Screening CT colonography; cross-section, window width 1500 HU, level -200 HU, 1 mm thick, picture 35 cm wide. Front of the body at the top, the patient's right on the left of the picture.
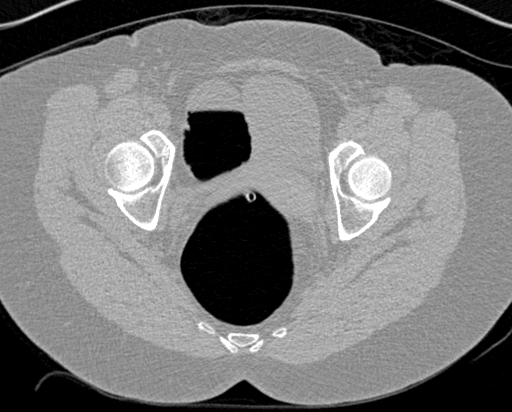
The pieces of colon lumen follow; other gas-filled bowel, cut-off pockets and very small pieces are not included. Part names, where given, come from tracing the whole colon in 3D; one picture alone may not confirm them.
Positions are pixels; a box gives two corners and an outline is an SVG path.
The fluid lies against the anterior wall of the bowel, so the patient is prone (lying on the front).
Level: about 11 cm below the iliac crests. Colon lumen: 2 pieces.
Colon, near the midline, at x1=181 y1=193 x2=292 y2=324: 7.3 cm wide, filled with gas. Colon, on the patient's right, at x1=184 y1=85 x2=250 y2=179: 4.1 cm wide, 25% of it is fluid, untagged (30 HU), up to 20 mm deep, fluid at x1=188 y1=85 x2=243 y2=113.
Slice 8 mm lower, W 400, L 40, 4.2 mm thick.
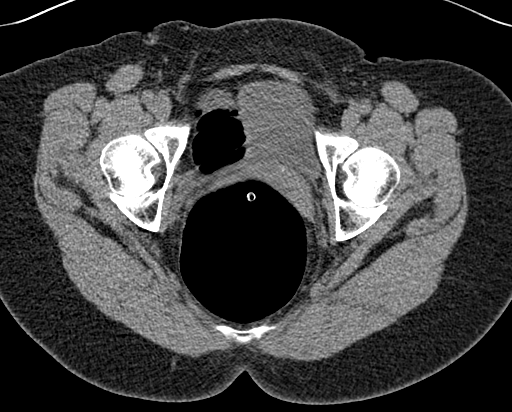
The open lumen of the colon shows in 4 places.
Colon, across the midline, at x1=181 y1=184 x2=304 y2=321: 8.3 cm wide, filled with gas. Colon, near the midline, at outline M223 120H231L239 124L243 138L242 141L199 162L194 154L196 137L210 126Z: 2.0 cm wide, gas-filled, no fluid. Colon, on the patient's right, at x1=200 y1=111 x2=224 y2=126: 0.6 cm wide, filled with gas. Colon, near the midline, at x1=204 y1=150 x2=241 y2=169: 0.4 cm wide, gas only.
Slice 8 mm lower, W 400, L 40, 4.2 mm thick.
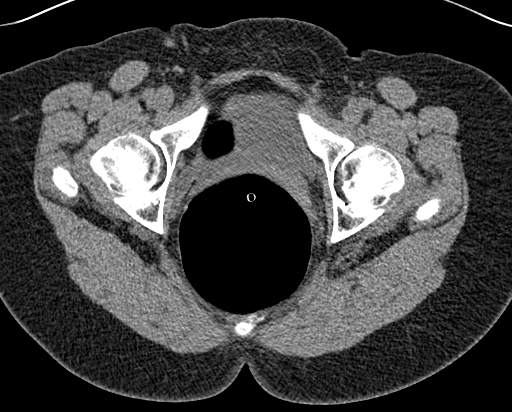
The open lumen of the colon shows in 2 places.
Colon, across the midline, at x1=180 y1=177 x2=309 y2=310: 8.7 cm wide, filled with gas. Colon, near the midline, at x1=206 y1=124 x2=229 y2=152: 1.4 cm wide, filled with gas.